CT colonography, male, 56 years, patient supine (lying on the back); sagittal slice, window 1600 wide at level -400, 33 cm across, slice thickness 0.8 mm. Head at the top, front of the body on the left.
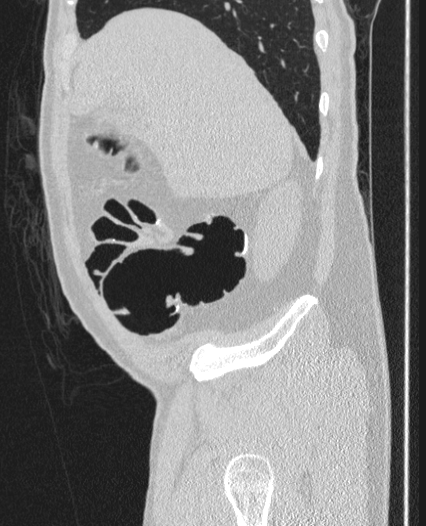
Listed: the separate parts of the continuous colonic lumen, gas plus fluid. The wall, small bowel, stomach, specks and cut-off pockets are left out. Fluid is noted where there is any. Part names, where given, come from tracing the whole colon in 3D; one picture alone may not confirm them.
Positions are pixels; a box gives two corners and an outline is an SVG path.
The plane lies 10 cm right of the midline. Colon lumen: 2 pieces.
1. Ascending colon near the hepatic flexure: x1=103 y1=140 x2=117 y2=154; 0.6 cm wide.
2. Ascending colon: outline M219 216L232 222L234 230L242 231V249L233 255L244 260L243 275L231 290L224 288L222 295L212 301L189 304L178 291L174 297L167 294L165 307L178 306L168 314H178L176 320L159 332L131 331L117 317L131 312L123 305L110 308L104 296L103 282L112 268L144 250H178L191 256L195 249L178 243L180 238L201 240V232L188 229L203 222L210 225Z; 4.4 cm wide; gas-filled; some tagged residue lies along the wall.